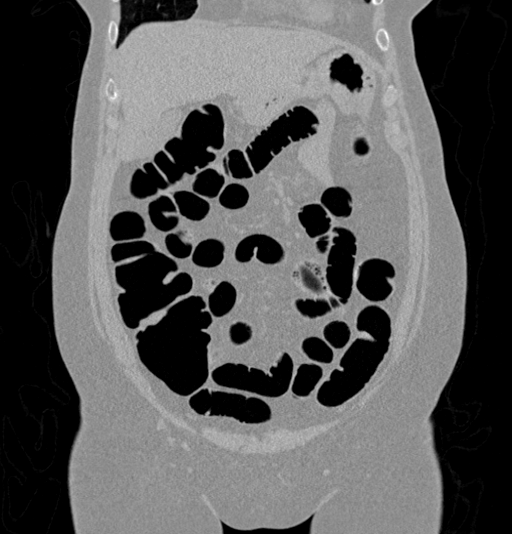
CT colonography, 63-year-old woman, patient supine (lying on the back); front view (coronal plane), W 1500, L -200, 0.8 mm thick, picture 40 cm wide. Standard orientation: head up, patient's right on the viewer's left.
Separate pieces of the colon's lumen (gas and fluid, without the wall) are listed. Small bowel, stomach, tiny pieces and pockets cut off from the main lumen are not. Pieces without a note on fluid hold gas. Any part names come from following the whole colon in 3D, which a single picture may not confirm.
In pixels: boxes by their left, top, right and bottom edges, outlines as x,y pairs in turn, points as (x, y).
Colon lumen: 8 pieces.
1. Ascending colon, on the patient's right: (l=110, t=212, r=144, b=240); 2.1 cm wide.
2. Ascending colon near the cecum, on the patient's right: outline (139,241,149,243,155,252,175,263,176,269,170,270,161,280,163,285,185,273,190,277,191,286,188,291,141,318,137,326,130,327,121,313,118,298,126,289,117,281,116,268,147,253,114,260,112,248,116,244); 3.0 cm wide.
3. Ascending colon, on the patient's right: outline (147,163,151,163,167,185,164,188,157,187,153,194,144,197,138,197,131,191,133,175,138,169,146,174,147,171,144,165); 1.8 cm wide.
4. Cecum, on the patient's right: (l=137, t=296, r=210, b=395); 4.9 cm wide.
5. Right colic (hepatic) flexure running into the ascending colon, on the patient's right: outline (207,105,216,107,220,113,223,124,222,145,220,148,207,146,205,150,213,154,214,158,202,167,195,165,192,173,184,171,178,179,171,182,155,162,155,156,162,152,174,164,173,156,165,148,167,142,175,137,181,140,182,127,190,113,197,111,208,115,204,107); 2.7 cm wide.
6. Sigmoid colon near the descending colon, on the patient's left: outline (368,306,378,307,389,319,387,349,373,373,356,393,339,404,325,405,318,399,319,389,331,379,334,370,344,371,341,360,351,345,356,339,371,342,377,340,366,330,357,327,360,313); 2.6 cm wide.
7. Transverse colon near the splenic flexure, on the patient's left: (l=356, t=139, r=367, b=153); 0.9 cm wide.
8. Transverse colon, on the patient's left: (l=357, t=259, r=393, b=300); 2.2 cm wide.